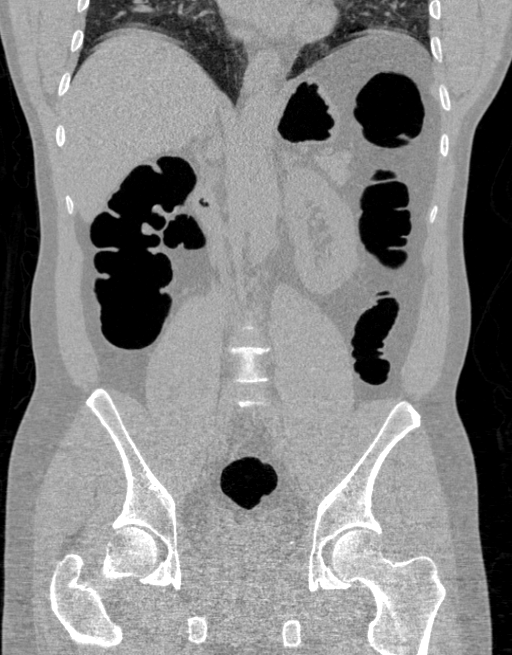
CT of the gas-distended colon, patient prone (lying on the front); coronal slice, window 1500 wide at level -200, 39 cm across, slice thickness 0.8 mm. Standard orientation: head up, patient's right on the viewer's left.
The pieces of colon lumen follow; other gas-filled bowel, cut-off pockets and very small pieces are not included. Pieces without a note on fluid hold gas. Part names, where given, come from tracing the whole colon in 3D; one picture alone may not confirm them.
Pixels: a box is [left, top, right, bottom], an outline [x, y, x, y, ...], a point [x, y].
6 separate pieces of colon lumen.
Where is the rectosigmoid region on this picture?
Near the midline, [221, 458, 276, 508], 3.2 cm wide.
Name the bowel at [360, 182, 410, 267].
Transverse colon, 3.1 cm wide.
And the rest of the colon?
Stretch from the hepatic flexure to the cecum-ascending junction, on the patient's right, outline [163, 157, 183, 160, 195, 178, 182, 203, 175, 204, 171, 211, 164, 210, 160, 203, 151, 206, 150, 212, 164, 219, 160, 229, 147, 221, 140, 224, 143, 235, 159, 238, 155, 246, 145, 249, 152, 255, 161, 253, 169, 261, 171, 278, 158, 292, 166, 294, 170, 302, 150, 343, 138, 348, 121, 347, 103, 333, 102, 306, 95, 291, 97, 279, 111, 276, 97, 269, 96, 254, 120, 249, 96, 246, 91, 226, 103, 213, 120, 218, 108, 202, 135, 168, 149, 166, 162, 174, 158, 160], 4.7 cm wide.
Descending colon, on the patient's left, outline [384, 298, 393, 298, 397, 305, 393, 323, 381, 340, 382, 345, 375, 349, 381, 352, 377, 358, 386, 361, 388, 369, 382, 382, 371, 383, 364, 380, 355, 369, 357, 359, 353, 356, 355, 348, 352, 340, 360, 317], 2.3 cm wide.
Left colic (splenic) flexure, on the patient's left, [354, 73, 423, 146], 4.6 cm wide.
Transverse colon, on the patient's left, [375, 171, 393, 179], 0.7 cm wide.